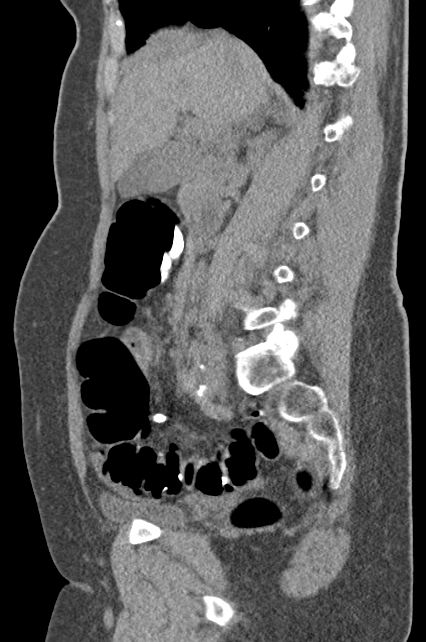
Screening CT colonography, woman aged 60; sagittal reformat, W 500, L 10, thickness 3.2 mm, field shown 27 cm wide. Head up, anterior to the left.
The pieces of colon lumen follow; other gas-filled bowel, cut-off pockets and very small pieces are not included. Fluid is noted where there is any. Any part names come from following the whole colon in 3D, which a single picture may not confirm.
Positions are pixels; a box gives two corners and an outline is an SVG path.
Position: supine, as the fluid layers on the back side.
The plane lies 3 cm right of the midline. 8 separate pieces of colon lumen.
Cecum at x1=78 y1=340 x2=146 y2=441: 3.1 cm wide. Transverse colon at x1=101 y1=294 x2=133 y2=322: 1.6 cm wide. Transverse colon near the right colic (hepatic) flexure at x1=103 y1=201 x2=183 y2=296: 4.3 cm wide, about 10% fluid, tagged (680 HU), fluid at x1=157 y1=226 x2=183 y2=280. Sigmoid colon at outline M119 446L131 447L134 456L140 455L142 448H149L154 455V464L165 468L168 466L169 455L173 453L176 458L175 477L178 489L169 491L170 488L167 485L159 487L158 496H156L152 487L150 489L146 487L147 475L142 476L136 486L124 484L120 477L114 480L108 465L109 455L113 448Z: 1.8 cm wide. Sigmoid colon at x1=197 y1=465 x2=221 y2=494: 1.4 cm wide. Sigmoid colon at outline M235 430L241 431L251 448L253 458L251 467L252 477H245L243 481L238 484H235L228 465V461L232 460L236 455L233 452L232 445L240 440L233 434Z: 1.4 cm wide. Rectum at x1=237 y1=501 x2=276 y2=524: 1.4 cm wide. Sigmoid colon at outline M258 425H261L262 429L268 432L272 437L276 448L274 455L268 456L264 451L259 449L257 444V436L253 434L255 427Z: 1.1 cm wide.